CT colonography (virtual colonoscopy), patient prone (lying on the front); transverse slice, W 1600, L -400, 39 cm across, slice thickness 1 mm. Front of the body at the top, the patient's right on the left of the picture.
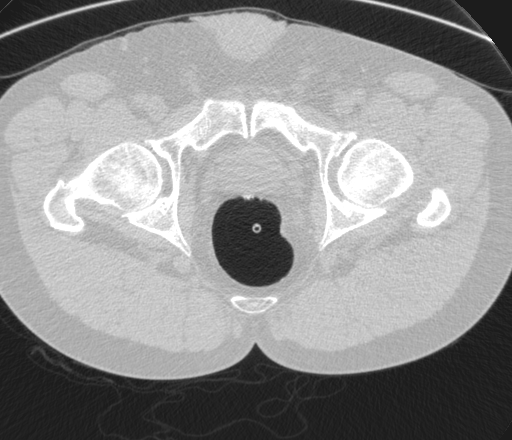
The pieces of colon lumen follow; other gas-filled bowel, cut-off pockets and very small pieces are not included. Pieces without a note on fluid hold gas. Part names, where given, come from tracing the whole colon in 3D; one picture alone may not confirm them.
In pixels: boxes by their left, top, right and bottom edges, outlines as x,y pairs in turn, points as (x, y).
Height: about 14 cm below the top of the iliac crests. One piece of colon lumen.
1. Colon, near the midline: (l=213, t=199, r=292, b=285); 5.0 cm wide.